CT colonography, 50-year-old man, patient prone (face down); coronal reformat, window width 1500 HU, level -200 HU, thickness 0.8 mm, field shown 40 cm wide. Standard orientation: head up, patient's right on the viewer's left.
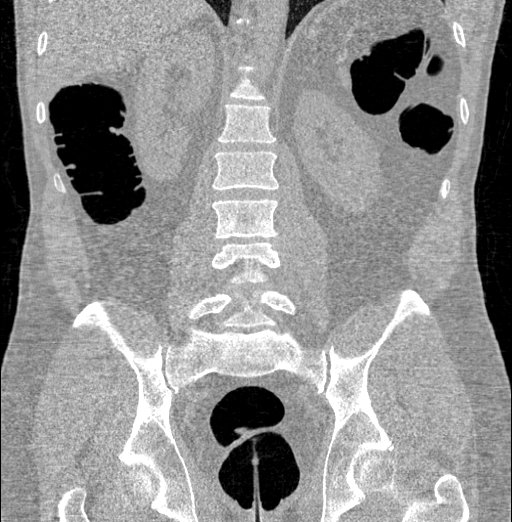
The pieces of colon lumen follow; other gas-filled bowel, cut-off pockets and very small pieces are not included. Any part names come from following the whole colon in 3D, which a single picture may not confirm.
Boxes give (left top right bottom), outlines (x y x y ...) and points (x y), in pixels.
Colon lumen: 7 pieces.
Hepatic flexure running into the ascending colon, on the patient's right, at outline (83 84 111 88 120 96 124 106 124 111 119 110 122 125 111 125 108 130 129 141 132 153 127 156 134 157 132 165 140 172 134 177 141 179 132 189 144 190 141 203 112 223 95 221 84 208 84 195 103 192 79 192 74 187 74 177 67 170 75 169 76 165 65 165 59 157 58 148 66 144 56 143 55 137 63 133 55 132 50 119 49 105 57 93): 4.4 cm wide, gas only. Rectum near the sigmoid colon, near the midline, at outline (243 387 258 387 271 392 281 402 283 415 273 425 234 428 233 432 238 437 224 445 216 438 210 423 213 409 229 392): 3.2 cm wide, filled with gas. Rectum, near the midline, at (219 440 252 508): 2.6 cm wide, gas-filled, no fluid. Rectum, near the midline, at (254 433 298 510): 3.1 cm wide, no fluid. Descending colon running into the splenic flexure, on the patient's left, at outline (415 30 422 32 423 41 414 74 406 78 395 71 392 73 404 85 387 111 372 114 363 110 352 90 352 63 369 56 378 43): 3.5 cm wide, gas-filled, no fluid. Descending colon, on the patient's left, at (400 103 452 153): 3.2 cm wide, gas only. Splenic flexure, on the patient's left, at (427 56 440 73): 0.9 cm wide, filled with gas.